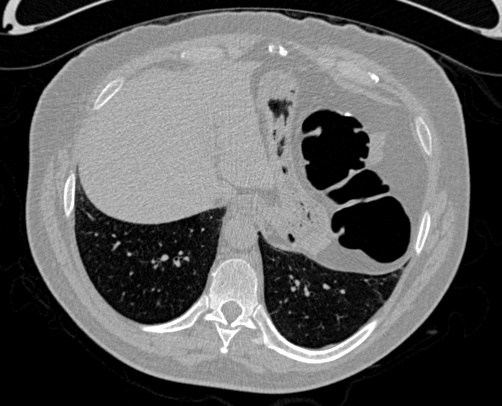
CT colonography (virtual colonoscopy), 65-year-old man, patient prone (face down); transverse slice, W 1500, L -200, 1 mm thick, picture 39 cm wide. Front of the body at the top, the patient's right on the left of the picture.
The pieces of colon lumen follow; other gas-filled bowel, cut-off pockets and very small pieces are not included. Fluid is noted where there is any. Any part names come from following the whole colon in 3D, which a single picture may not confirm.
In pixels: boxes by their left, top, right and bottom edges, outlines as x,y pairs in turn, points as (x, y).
The slice lies about 22 cm above the iliac crests. The open lumen of the colon shows in 3 places.
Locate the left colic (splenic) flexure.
On the patient's left, outline (364,170,373,172,381,181,380,184,388,187,387,191,365,197,350,198,342,203,338,203,329,196,328,194,331,191,341,188,355,175), 2.0 cm wide; descending colon running into the left colic (splenic) flexure, on the patient's left, (l=332, t=197, r=409, b=262), 4.4 cm wide.
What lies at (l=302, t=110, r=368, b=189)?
Transverse colon near the left colic (splenic) flexure, 3.5 cm wide.